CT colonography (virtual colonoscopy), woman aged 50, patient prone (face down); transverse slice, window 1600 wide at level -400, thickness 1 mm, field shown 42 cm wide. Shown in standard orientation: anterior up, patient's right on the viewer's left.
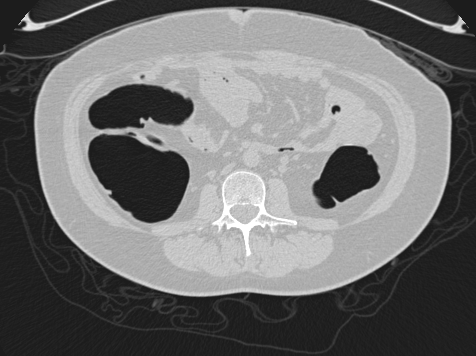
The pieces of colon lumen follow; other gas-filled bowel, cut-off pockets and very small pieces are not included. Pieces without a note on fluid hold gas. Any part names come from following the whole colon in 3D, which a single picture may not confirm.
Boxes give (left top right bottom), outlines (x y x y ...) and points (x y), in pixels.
Height: about 5 cm above the top of the iliac crests. Colon lumen: 3 pieces.
1. Transverse colon, on the patient's right: (89 85 192 128); 3.4 cm wide.
2. Ascending colon near the cecum, on the patient's right: (89 135 188 222); 5.9 cm wide.
3. Descending colon, on the patient's left: outline (343 146 364 148 375 163 379 177 372 186 363 188 341 201 331 195 334 205 323 207 320 204 321 200 314 193 314 184 320 179 333 153); 4.0 cm wide.